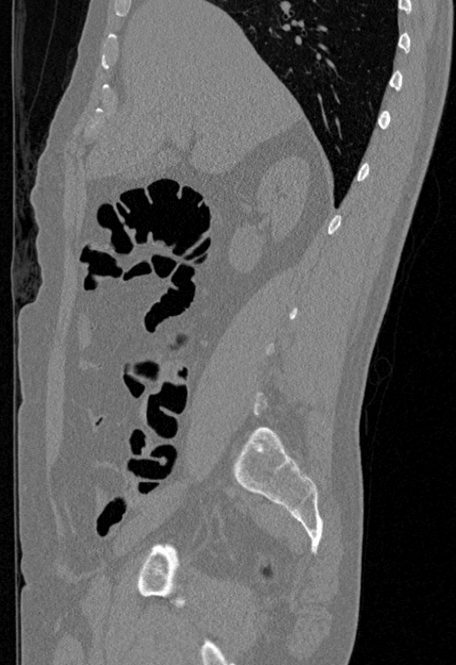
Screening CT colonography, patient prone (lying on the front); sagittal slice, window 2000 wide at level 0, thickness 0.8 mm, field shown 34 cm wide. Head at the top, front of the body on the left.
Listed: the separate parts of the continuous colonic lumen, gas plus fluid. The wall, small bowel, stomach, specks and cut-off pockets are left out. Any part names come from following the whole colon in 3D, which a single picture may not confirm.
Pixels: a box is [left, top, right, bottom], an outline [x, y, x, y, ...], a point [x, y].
The plane lies 6 cm right of the midline. The open lumen of the colon shows in 5 places.
1. Transverse colon: outline [86, 246, 92, 252, 96, 251, 99, 253, 106, 253, 112, 259, 114, 259, 115, 266, 121, 269, 119, 276, 114, 277, 111, 275, 91, 274, 91, 279, 94, 281, 95, 285, 93, 288, 86, 289, 85, 279, 89, 274, 90, 264, 87, 261, 80, 260, 83, 249]; 1.7 cm wide; no fluid.
2. Transverse colon running into the right colic (hepatic) flexure: outline [103, 204, 112, 206, 116, 217, 121, 223, 122, 229, 127, 235, 132, 246, 128, 252, 116, 251, 111, 238, 112, 230, 100, 224, 97, 217, 98, 211]; 1.4 cm wide; no fluid.
3. Right colic (hepatic) flexure: outline [163, 179, 178, 184, 175, 195, 179, 200, 183, 187, 189, 187, 201, 196, 196, 205, 199, 207, 203, 203, 208, 209, 207, 229, 180, 254, 173, 252, 175, 243, 167, 245, 161, 238, 154, 239, 150, 230, 145, 242, 138, 243, 137, 230, 126, 224, 117, 206, 118, 203, 129, 214, 131, 210, 120, 197, 128, 190, 138, 188, 143, 189, 147, 201, 152, 204, 148, 186]; 3.4 cm wide; gas-filled, no fluid.
4. Cecum: [136, 362, 157, 377]; 1.0 cm wide; filled with gas.
5. Right colic (hepatic) flexure running into the ascending colon: [185, 238, 209, 259]; 0.5 cm wide; no fluid.